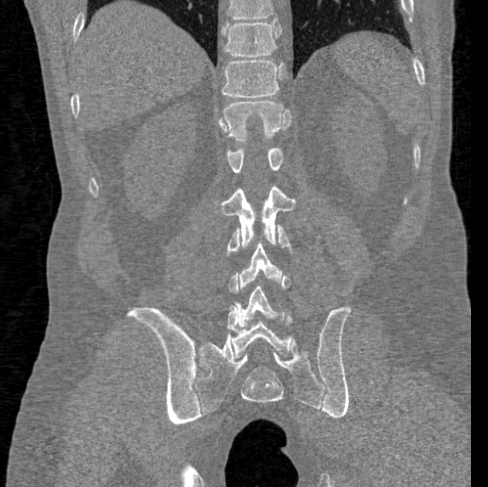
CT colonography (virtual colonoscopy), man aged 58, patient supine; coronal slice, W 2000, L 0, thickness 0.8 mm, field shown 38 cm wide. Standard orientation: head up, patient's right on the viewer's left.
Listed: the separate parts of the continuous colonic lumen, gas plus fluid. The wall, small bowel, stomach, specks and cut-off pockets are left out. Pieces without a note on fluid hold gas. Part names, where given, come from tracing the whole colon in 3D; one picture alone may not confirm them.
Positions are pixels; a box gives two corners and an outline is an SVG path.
Colon lumen: one piece.
1. Rectum, near the midline: x1=225 y1=419 x2=297 y2=486; 4.1 cm wide.